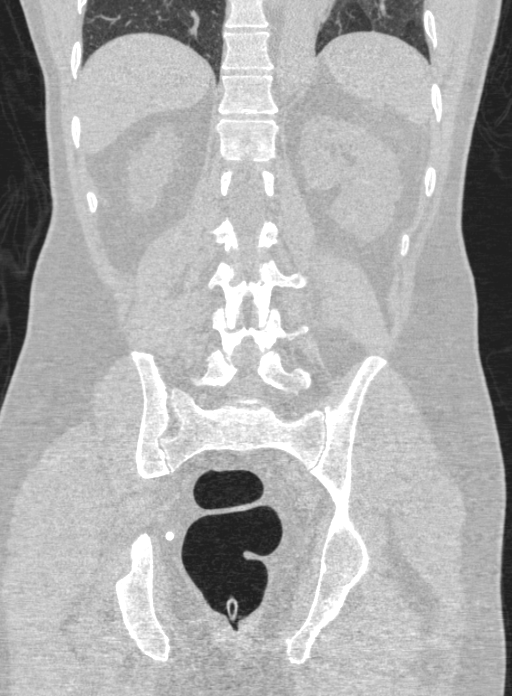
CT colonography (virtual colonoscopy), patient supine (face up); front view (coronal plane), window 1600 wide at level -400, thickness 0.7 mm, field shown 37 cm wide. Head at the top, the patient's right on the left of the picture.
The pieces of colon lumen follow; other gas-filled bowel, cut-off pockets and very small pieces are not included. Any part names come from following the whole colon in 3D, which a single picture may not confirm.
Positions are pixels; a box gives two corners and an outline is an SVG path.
Colon lumen: 2 pieces.
| Part | Side | Place | Width | Content |
| --- | --- | --- | --- | --- |
| colon | near the midline | x1=182 y1=507 x2=281 y2=616 | 4.2 cm | gas only |
| colon | near the midline | x1=194 y1=471 x2=262 y2=508 | 2.5 cm | gas-filled, no fluid |